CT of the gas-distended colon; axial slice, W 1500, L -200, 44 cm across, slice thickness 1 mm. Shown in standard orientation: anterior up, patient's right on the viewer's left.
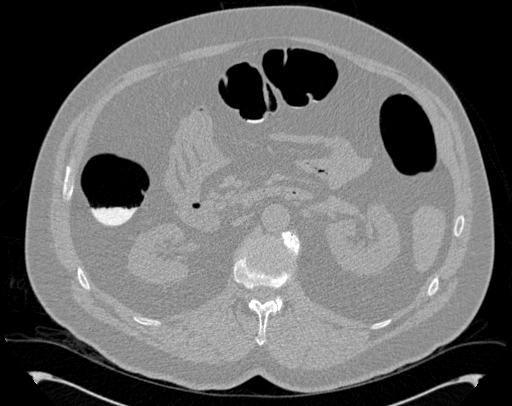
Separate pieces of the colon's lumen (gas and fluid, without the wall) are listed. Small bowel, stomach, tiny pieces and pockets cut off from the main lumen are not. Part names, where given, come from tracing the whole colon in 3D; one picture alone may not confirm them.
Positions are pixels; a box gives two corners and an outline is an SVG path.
Patient supine (lying on the back): fluid settles along the back wall.
Level: about 10 cm above the iliac crests. The open lumen of the colon shows in 5 places.
Ascending colon, on the patient's right, at x1=81 y1=154 x2=148 y2=225: 4.8 cm wide, 20% of it is fluid, tagged (440 HU), up to 18 mm deep, fluid at x1=92 y1=205 x2=136 y2=225. Transverse colon, near the midline, at x1=219 y1=63 x2=265 y2=123: 3.0 cm wide, fluid fills about 5%, tagged bright, near 420 HU, up to 5 mm deep, fluid at x1=248 y1=118 x2=262 y2=123. Transverse colon, on the patient's left, at x1=263 y1=49 x2=337 y2=105: 3.5 cm wide, gas-filled, no fluid. Transverse colon, near the midline, at x1=267 y1=84 x2=276 y2=110: 0.5 cm wide, gas only. Descending colon, on the patient's left, at x1=380 y1=94 x2=435 y2=174: 4.2 cm wide, gas-filled, no fluid.